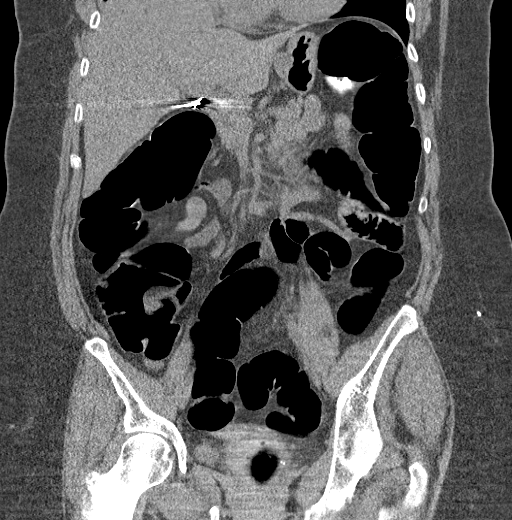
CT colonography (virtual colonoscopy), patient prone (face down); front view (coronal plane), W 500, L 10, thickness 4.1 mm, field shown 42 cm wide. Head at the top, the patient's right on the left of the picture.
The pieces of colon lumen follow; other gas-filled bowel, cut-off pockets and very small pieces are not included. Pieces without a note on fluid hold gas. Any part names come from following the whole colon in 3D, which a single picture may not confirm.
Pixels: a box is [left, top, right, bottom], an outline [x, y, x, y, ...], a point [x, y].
Colon lumen: 12 pieces.
Loop of colon, on the patient's right, at outline [185, 113, 206, 116, 214, 128, 212, 136, 205, 135, 210, 145, 186, 192, 179, 198, 173, 194, 170, 201, 165, 196, 164, 202, 153, 208, 145, 207, 138, 195, 129, 205, 122, 206, 120, 211, 139, 212, 138, 218, 129, 222, 134, 225, 133, 232, 142, 227, 138, 238, 122, 248, 96, 251, 83, 243, 80, 225, 87, 218, 81, 214, 83, 202, 100, 191, 104, 180, 138, 147, 146, 141, 150, 144, 157, 128]: 4.7 cm wide. Loop of colon, on the patient's right, at outline [120, 267, 132, 267, 173, 280, 171, 284, 149, 284, 140, 297, 142, 310, 147, 316, 166, 309, 168, 303, 173, 308, 167, 324, 177, 325, 178, 328, 166, 354, 164, 350, 159, 355, 161, 357, 147, 352, 150, 342, 147, 335, 139, 340, 140, 350, 125, 348, 118, 338, 118, 331, 115, 331, 117, 324, 111, 324, 109, 320, 113, 318, 114, 323, 127, 312, 125, 308, 108, 309, 107, 301, 100, 299, 111, 284, 111, 276]: 2.8 cm wide, a trace of fluid. Loop of colon, on the patient's right, at [135, 244, 189, 277]: 2.3 cm wide. Loop of colon, on the patient's right, at [189, 400, 233, 429]: 2.3 cm wide. Loop of colon, on the patient's right, at outline [243, 271, 251, 273, 255, 287, 261, 281, 260, 276, 268, 274, 272, 284, 270, 293, 267, 299, 249, 309, 244, 318, 234, 317, 239, 326, 235, 352, 227, 357, 214, 356, 232, 365, 231, 389, 194, 396, 201, 349, 194, 331, 203, 322, 201, 311, 219, 284]: 3.3 cm wide. Loop of colon, near the midline, at outline [272, 352, 293, 360, 295, 373, 303, 374, 307, 388, 317, 398, 319, 419, 314, 428, 301, 430, 294, 426, 297, 418, 290, 406, 279, 399, 283, 384, 276, 386, 276, 374, 271, 380, 271, 387, 267, 385, 265, 388, 267, 397, 263, 405, 250, 407, 245, 404, 238, 383, 240, 369, 245, 365, 250, 367, 256, 357]: 2.4 cm wide. Loop of colon, near the midline, at [268, 413, 285, 429]: 1.0 cm wide. Loop of colon, on the patient's left, at outline [331, 151, 339, 153, 350, 164, 355, 165, 361, 178, 360, 181, 363, 185, 364, 195, 354, 195, 349, 187, 346, 189, 340, 185, 333, 185, 317, 168, 317, 159, 320, 154, 325, 157]: 2.2 cm wide. Loop of colon, on the patient's left, at [319, 21, 401, 80]: 4.6 cm wide, gas, with bright residue at its wall. Loop of colon, on the patient's left, at [338, 299, 377, 330]: 2.3 cm wide. Loop of colon, on the patient's left, at outline [401, 57, 407, 68, 406, 78, 401, 81, 406, 83, 405, 102, 412, 118, 407, 126, 418, 134, 419, 154, 411, 199, 405, 200, 406, 211, 397, 213, 377, 192, 373, 177, 381, 174, 367, 165, 359, 148, 362, 138, 375, 132, 359, 129, 353, 118, 363, 87, 382, 76]: 4.2 cm wide. Loop of colon, on the patient's left, at [353, 250, 402, 283]: 2.3 cm wide.